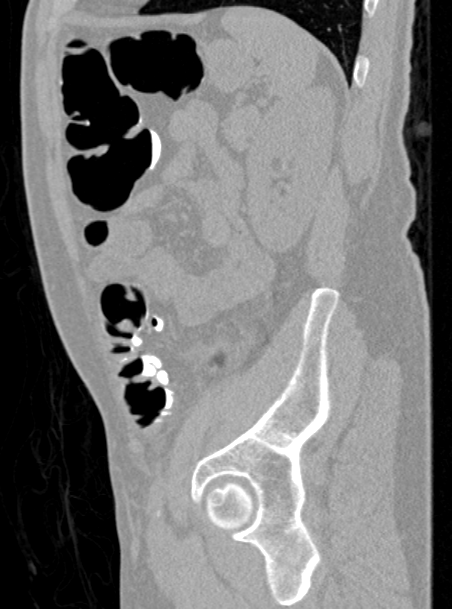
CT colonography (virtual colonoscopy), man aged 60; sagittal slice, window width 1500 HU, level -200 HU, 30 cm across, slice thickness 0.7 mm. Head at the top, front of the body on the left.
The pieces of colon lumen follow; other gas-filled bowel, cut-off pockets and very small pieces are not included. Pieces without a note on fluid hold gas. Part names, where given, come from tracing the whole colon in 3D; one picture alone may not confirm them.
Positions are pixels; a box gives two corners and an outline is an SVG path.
The fluid lies against the posterior wall of the bowel, so the patient is supine (lying on the back).
The plane lies 7 cm left of the midline. Colon lumen: 5 pieces.
1. Transverse colon: outline M91 49L103 59L118 95L135 103L137 120L122 137L131 140L147 129L155 132L160 144L153 168H145L123 203L109 210H98L81 201L68 171L73 156L98 158L110 146L100 143L77 148L66 136L70 123H91L87 117L73 119L81 114L78 110L69 114L65 110L64 59Z; 3.4 cm wide; a little fluid, contrast-tagged, about 1050 HU, up to 9 mm deep, fluid at x1=147 y1=131 x2=160 y2=169.
2. Sigmoid colon: outline M112 284H119L122 287L124 290L123 297L127 301L136 302L138 300L136 292L133 289L142 298L145 310L139 317L138 326H135L133 320L130 318H122L112 325L119 333L131 334L130 338L127 336L112 335L107 330L108 325L112 323L103 312L101 298L106 287Z; 1.7 cm wide; gas-filled; some tagged residue lies along the wall.
3. Splenic flexure running into the transverse colon: x1=110 y1=30 x2=202 y2=99; 3.6 cm wide.
4. Sigmoid colon: outline M143 355H152L153 357L158 358L160 361L159 370L164 371L165 374L137 373L133 374L130 377L120 376V372L127 364L132 363L138 358H141Z; 1.3 cm wide; 60% of it is fluid, tagged (1070 HU), up to 17 mm deep, fluid at x1=140 y1=355 x2=165 y2=374.
5. Sigmoid colon: outline M146 381H149L146 387L147 390H153L156 387H161L162 389L165 387L170 390L172 401L168 415H162L161 417L155 415L150 423L144 426L137 421L143 415L131 412V405L128 403L125 395L128 384L145 383Z; 1.8 cm wide; 15% of it is fluid, tagged bright, near 760 HU, fluid at x1=158 y1=387 x2=172 y2=417.